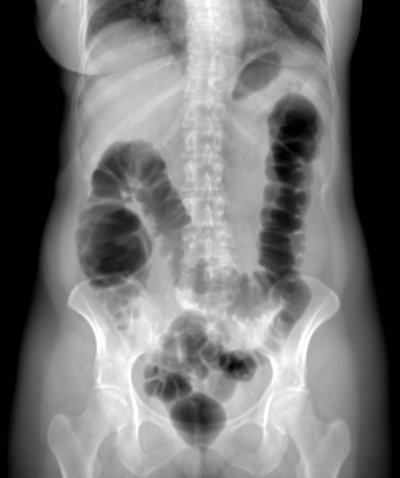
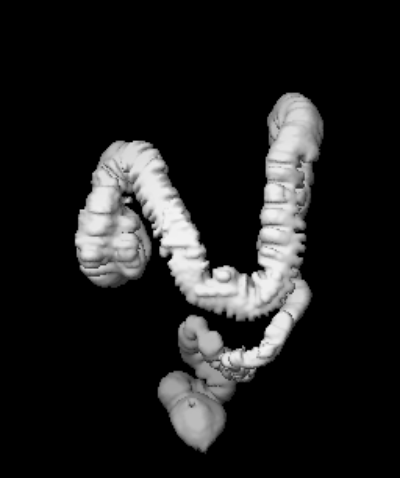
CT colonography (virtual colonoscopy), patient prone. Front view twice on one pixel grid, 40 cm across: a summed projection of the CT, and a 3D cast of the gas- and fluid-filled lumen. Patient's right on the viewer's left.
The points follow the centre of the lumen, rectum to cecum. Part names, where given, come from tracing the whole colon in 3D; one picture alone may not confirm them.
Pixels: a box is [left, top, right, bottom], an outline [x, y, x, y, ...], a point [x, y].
Rectum: [204, 444], [204, 416], [176, 396], [178, 382].
Upper rectum or lowest sigmoid colon: [178, 382], [209, 397], [222, 371].
Sigmoid colon: [222, 371], [194, 349], [194, 330], [213, 352], [238, 366], [243, 369], [232, 364], [259, 358], [283, 329].
Sigmoid-descending junction: [283, 329], [297, 303], [286, 284], [278, 268].
Descending colon: [278, 268], [279, 230], [298, 196], [292, 161], [289, 134].
Left colic (splenic) flexure: [289, 134], [300, 116], [296, 142], [291, 148].
Transverse colon: [291, 148], [284, 183], [282, 223], [281, 262], [266, 296], [229, 296], [194, 281], [177, 247], [166, 210], [150, 175].
Hepatic flexure: [150, 175], [123, 164], [111, 177].
Ascending colon: [111, 177], [106, 196].
Upper cecum or lowest ascending colon: [106, 196], [107, 233].
Cecum: [107, 233], [110, 260], [112, 260].
The colon measures 138 cm along its middle. Gas 1,160 mL, fluid 70 mL. The largest share of the fluid, 30 mL, is in the cecum. The lumen is widest in the cecum (4.3 cm). The splenic flexure is 16 cm and the hepatic flexure 11 cm above the iliac crests. The transverse colon dips 3 cm below the iliac crests.